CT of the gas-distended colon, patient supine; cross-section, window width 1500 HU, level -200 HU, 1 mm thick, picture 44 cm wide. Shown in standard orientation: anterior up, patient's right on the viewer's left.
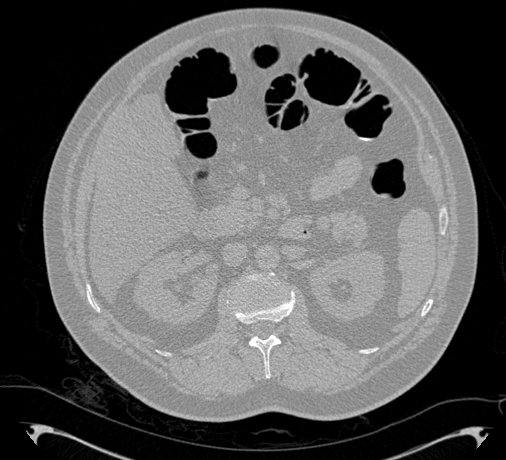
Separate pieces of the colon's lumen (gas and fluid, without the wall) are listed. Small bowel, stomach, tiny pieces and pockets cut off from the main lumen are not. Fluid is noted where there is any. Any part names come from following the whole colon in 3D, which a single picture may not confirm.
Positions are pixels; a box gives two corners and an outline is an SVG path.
The slice lies about 9 cm above the top of the iliac crests. Colon lumen: 7 pieces.
Transverse colon, on the patient's right, at x1=166 y1=49 x2=236 y2=114: 3.5 cm wide. Transverse colon, on the patient's right, at outline M196 118L207 119L209 122V126L203 129L185 127L184 129L189 131L184 132L182 130L184 128L177 122L178 120Z: 1.0 cm wide. Transverse colon, on the patient's right, at x1=186 y1=133 x2=216 y2=157: 2.1 cm wide. Transverse colon, on the patient's left, at x1=300 y1=49 x2=359 y2=104: 4.0 cm wide. Transverse colon, on the patient's left, at outline M376 95H381L386 98L387 103L381 107L384 111L389 108L390 113L382 122L381 129L377 135L372 136L370 140H362L354 129L346 123L345 116L350 111L360 108Z: 2.6 cm wide. Transverse colon, on the patient's left, at x1=354 y1=86 x2=369 y2=101: 0.3 cm wide. Descending colon, on the patient's left, at x1=372 y1=159 x2=404 y2=197: 2.4 cm wide.